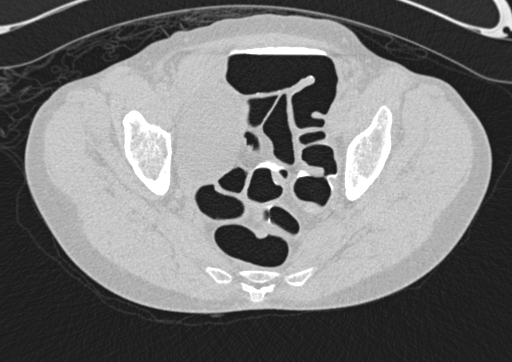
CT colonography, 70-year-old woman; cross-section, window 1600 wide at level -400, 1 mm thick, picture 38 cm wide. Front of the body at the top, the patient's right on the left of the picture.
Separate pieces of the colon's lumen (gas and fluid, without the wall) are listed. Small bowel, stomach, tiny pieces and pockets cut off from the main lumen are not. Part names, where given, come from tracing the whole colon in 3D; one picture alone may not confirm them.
Pixels: a box is [left, top, right, bottom], an outline [x, y, x, y, ...], a point [x, y].
The fluid lies against the front wall of the bowel, so the patient is prone (face down).
The slice lies about 9 cm below the top of the iliac crests. Colon lumen: 8 pieces.
| Part | Side | Place | Width | Content |
| --- | --- | --- | --- | --- |
| sigmoid colon | on the patient's right | [196, 185, 242, 218] | 1.8 cm | gas-filled, no fluid |
| sigmoid colon | near the midline | [215, 225, 287, 266] | 2.3 cm | no fluid |
| sigmoid colon | near the midline | outline [252, 45, 325, 52, 323, 55, 333, 64, 336, 82, 326, 112, 310, 113, 311, 118, 323, 121, 321, 126, 299, 127, 294, 116, 292, 97, 315, 82, 312, 74, 290, 86, 252, 93, 240, 92, 227, 80, 231, 56, 228, 50] | 3.5 cm | about 15% fluid, tagged (790 HU), up to 8 mm deep, fluid at [228, 45, 325, 55] |
| sigmoid colon | near the midline | outline [262, 163, 269, 163, 272, 165, 266, 168, 269, 170, 272, 182, 281, 188, 281, 192, 278, 196, 265, 201, 259, 201, 250, 198, 248, 195, 248, 189, 253, 174] | 1.8 cm | about 10% fluid, contrast-tagged, about 650 HU, up to 4 mm deep, fluid at [258, 163, 272, 168] |
| sigmoid colon | near the midline | outline [273, 207, 278, 207, 284, 210, 296, 221, 298, 225, 298, 229, 296, 232, 294, 233, 285, 229, 271, 219, 270, 210] | 1.1 cm | no fluid |
| sigmoid colon | on the patient's left | [294, 172, 329, 204] | 1.8 cm | gas, with bright residue at its wall |
| sigmoid colon | on the patient's left | [300, 132, 324, 143] | 0.6 cm | filled with gas |
| sigmoid colon | on the patient's left | [302, 145, 335, 174] | 1.5 cm | no fluid |